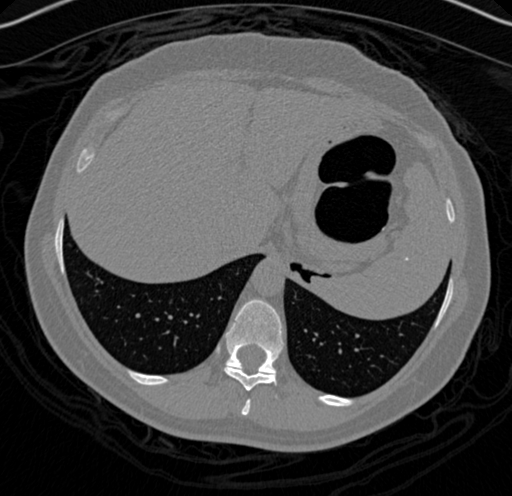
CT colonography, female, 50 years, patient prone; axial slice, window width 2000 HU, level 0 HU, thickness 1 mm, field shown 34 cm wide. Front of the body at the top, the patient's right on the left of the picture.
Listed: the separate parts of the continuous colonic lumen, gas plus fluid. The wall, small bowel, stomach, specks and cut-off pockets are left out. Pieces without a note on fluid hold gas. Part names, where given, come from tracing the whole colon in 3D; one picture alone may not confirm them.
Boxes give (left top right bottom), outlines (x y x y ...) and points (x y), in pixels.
Height: about 16 cm above the top of the iliac crests. Colon lumen: one piece.
1. Left colic (splenic) flexure, on the patient's left: (315 136 394 242); 3.7 cm wide.